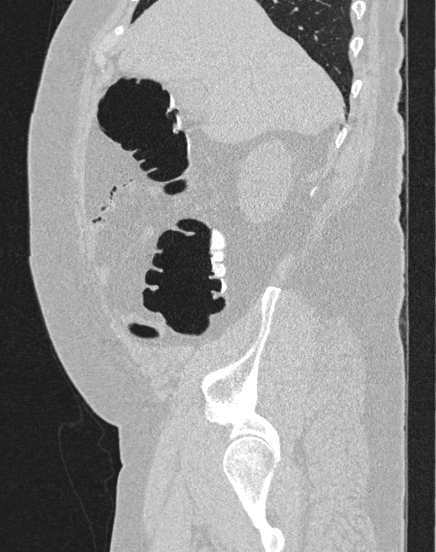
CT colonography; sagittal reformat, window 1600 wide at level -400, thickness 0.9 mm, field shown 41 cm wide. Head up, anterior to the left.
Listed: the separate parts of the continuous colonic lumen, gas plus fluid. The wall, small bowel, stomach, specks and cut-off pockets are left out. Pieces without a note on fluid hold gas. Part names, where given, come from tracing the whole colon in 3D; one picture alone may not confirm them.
Pixels: a box is [left, top, right, bottom], an outline [x, y, x, y, ...], a point [x, y].
The fluid lies against the back wall of the bowel, so the patient is supine (face up).
The plane lies 11 cm right of the midline. The open lumen of the colon shows in 3 places.
1. Right colic (hepatic) flexure running into the ascending colon: outline [121, 78, 153, 81, 174, 99, 164, 114, 168, 119, 177, 110, 172, 133, 182, 131, 189, 143, 187, 165, 178, 176, 163, 181, 148, 176, 158, 168, 144, 170, 146, 159, 133, 156, 137, 147, 125, 149, 104, 132, 98, 106]; 5.8 cm wide; under 5% fluid, tagged bright, near 480 HU, up to 8 mm deep, fluid at [167, 98, 174, 109] and [186, 139, 189, 151].
2. Cecum near the ascending colon: [143, 219, 225, 333]; 5.0 cm wide; about 10% fluid, tagged bright, near 500 HU, up to 17 mm deep, fluid at [208, 231, 225, 275].
3. Ascending colon: [165, 180, 184, 194]; 1.1 cm wide.